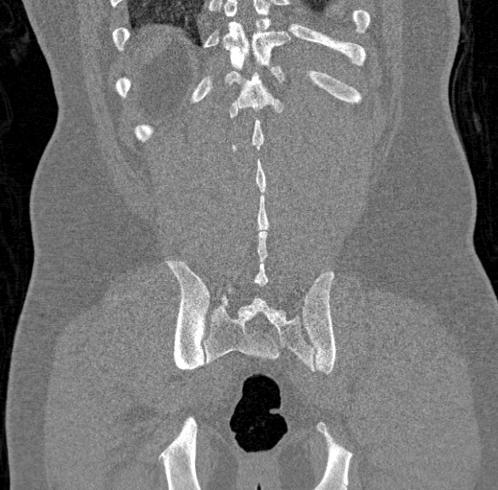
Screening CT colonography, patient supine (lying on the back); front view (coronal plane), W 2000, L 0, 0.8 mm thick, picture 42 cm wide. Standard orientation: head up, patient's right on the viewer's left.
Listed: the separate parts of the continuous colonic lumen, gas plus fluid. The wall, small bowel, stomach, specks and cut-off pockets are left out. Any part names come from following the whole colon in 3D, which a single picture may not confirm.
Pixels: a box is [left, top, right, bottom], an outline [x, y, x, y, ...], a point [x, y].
One piece of colon lumen.
1. Rectum, near the midline: [230, 375, 286, 451]; 3.4 cm wide; no fluid.